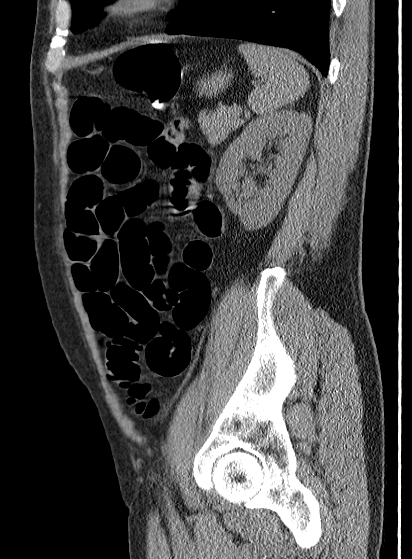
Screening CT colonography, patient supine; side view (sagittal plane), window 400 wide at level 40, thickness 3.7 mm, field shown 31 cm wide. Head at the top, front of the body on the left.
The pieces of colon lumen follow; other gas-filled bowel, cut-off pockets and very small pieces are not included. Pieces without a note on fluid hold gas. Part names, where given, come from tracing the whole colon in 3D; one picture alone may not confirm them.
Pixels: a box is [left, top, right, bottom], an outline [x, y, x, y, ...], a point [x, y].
The plane lies 8 cm left of the midline. 4 separate pieces of colon lumen.
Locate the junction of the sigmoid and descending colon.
Outline [117, 340, 124, 340, 132, 345, 133, 346, 130, 348, 133, 353, 137, 355, 136, 359, 132, 358, 129, 360, 131, 364, 138, 367, 138, 375, 134, 379, 120, 377, 107, 364, 111, 362, 111, 360, 108, 358, 109, 347, 128, 348, 130, 346, 122, 342, 115, 342], 1.5 cm wide.
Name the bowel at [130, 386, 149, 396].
Sigmoid colon, 0.7 cm wide.
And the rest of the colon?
Splenic flexure, [114, 45, 179, 100], 3.0 cm wide, gas-filled; some tagged residue lies along the wall.
Sigmoid colon, [145, 401, 157, 416], 0.7 cm wide.